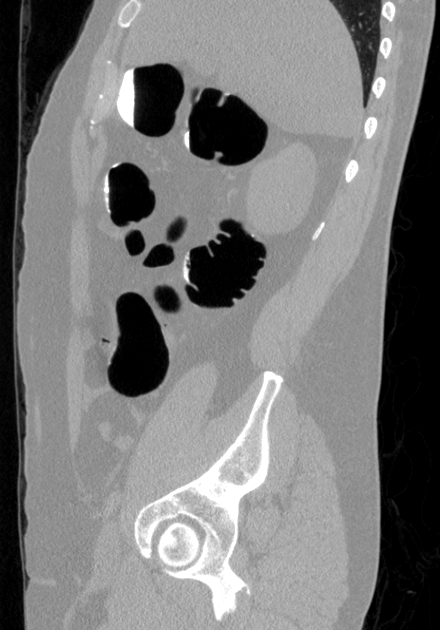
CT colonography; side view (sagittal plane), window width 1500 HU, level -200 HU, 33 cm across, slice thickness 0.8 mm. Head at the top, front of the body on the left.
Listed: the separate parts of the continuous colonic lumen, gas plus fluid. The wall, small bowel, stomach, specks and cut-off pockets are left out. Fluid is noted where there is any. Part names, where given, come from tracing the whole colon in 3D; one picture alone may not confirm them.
In pixels: boxes by their left, top, right and bottom edges, outlines as x,y pairs in turn, points as (x, y).
Position: prone, as the fluid layers on the anterior side.
The plane lies 8 cm right of the midline. Colon lumen: 7 pieces.
1. Colonic loop: (l=104, t=164, r=154, b=225); 3.5 cm wide; fluid fills about 10%, contrast-tagged, about 340 HU, up to 6 mm deep, fluid at (l=104, t=175, r=111, b=210).
2. Colonic loop: (l=109, t=293, r=167, b=396); 4.0 cm wide.
3. Colonic loop: (l=115, t=64, r=182, b=135); 4.6 cm wide; about 25% fluid, tagged bright, near 1020 HU, up to 17 mm deep, fluid at (l=115, t=69, r=136, b=127).
4. Colonic loop: (l=156, t=288, r=177, b=309); 1.3 cm wide.
5. Colonic loop: (l=169, t=223, r=180, b=239); 0.6 cm wide.
6. Colonic loop: outline (228,221,238,224,246,235,261,244,264,255,257,259,262,265,251,275,254,281,251,286,240,287,242,296,232,297,230,305,198,304,191,300,187,286,196,291,199,288,182,277,185,255,204,246,213,257,209,243,220,245,219,234,229,238,232,235,221,227); 3.4 cm wide; fluid fills about 5%, tagged bright, near 280 HU, up to 7 mm deep, fluid at (l=182, t=253, r=190, b=279).
7. Colonic loop: (l=185, t=89, r=266, b=164); 3.9 cm wide; under 5% fluid, tagged (800 HU), up to 5 mm deep, fluid at (l=185, t=130, r=190, b=147).